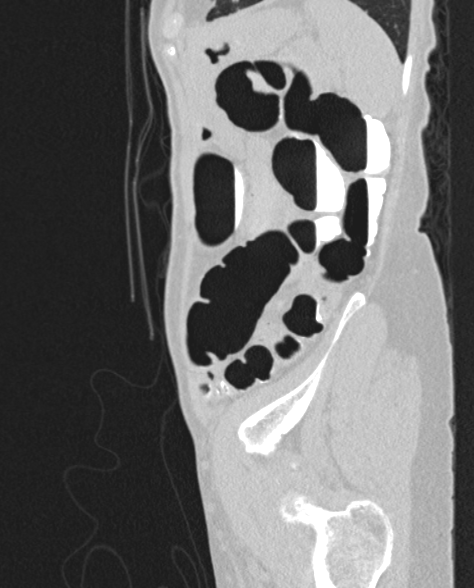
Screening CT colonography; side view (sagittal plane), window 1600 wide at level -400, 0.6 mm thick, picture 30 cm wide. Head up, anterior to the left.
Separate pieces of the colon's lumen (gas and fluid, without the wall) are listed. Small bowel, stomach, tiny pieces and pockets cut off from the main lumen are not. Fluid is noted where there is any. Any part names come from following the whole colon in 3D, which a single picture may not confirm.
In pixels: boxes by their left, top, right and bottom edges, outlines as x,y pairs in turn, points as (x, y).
Position: supine (lying on the back), as the fluid layers on the posterior side.
The plane lies 11 cm left of the midline. 10 separate pieces of colon lumen.
1. Transverse colon: outline (268,232,284,234,297,252,295,262,288,264,289,271,265,302,240,349,223,359,206,350,210,363,194,362,187,340,188,315,196,302,211,301,201,295,205,275,217,265,224,268,224,257,236,247,245,247,247,242); 3.5 cm wide.
2. Transverse colon: (l=194, t=154, r=243, b=244); 3.0 cm wide; about 15% fluid, tagged (920 HU), up to 7 mm deep, fluid at (l=233, t=167, r=243, b=228).
3. Splenic flexure running into the transverse colon: (l=216, t=61, r=284, b=130); 2.3 cm wide.
4. Sigmoid colon: outline (253,346,262,346,269,352,272,362,268,377,264,379,255,377,250,385,243,388,236,387,225,377,226,369,236,360,239,360,242,364,246,364,247,359,245,354); 1.6 cm wide.
5. Transverse colon: (l=273, t=138, r=344, b=210); 3.3 cm wide; about 40% fluid, tagged (1060 HU), up to 20 mm deep, fluid at (l=313, t=143, r=344, b=210).
6. Sigmoid colon: (l=276, t=336, r=297, b=356); 0.9 cm wide.
7. Sigmoid-descending junction: outline (301,295,309,296,315,302,314,319,315,322,321,324,322,327,320,331,313,332,308,336,299,335,290,330,283,319,284,315,292,308,295,298); 1.7 cm wide; gas, with bright residue at its wall.
8. Descending colon near the splenic flexure: outline (298,72,308,83,310,101,333,94,382,124,389,142,386,171,364,168,347,171,318,134,287,125,285,96); 3.4 cm wide; 20% of it is fluid, contrast-tagged, about 1120 HU, up to 18 mm deep, fluid at (l=361, t=113, r=389, b=171).
9. Transverse colon: (l=289, t=220, r=340, b=251); 1.6 cm wide; about 45% fluid, tagged (1130 HU), up to 17 mm deep, fluid at (l=313, t=220, r=340, b=241).
10. Descending colon near the sigmoid colon: outline (366,178,382,178,385,182,381,207,375,219,376,232,371,244,363,246,369,253,361,257,363,264,360,271,347,274,344,280,333,280,326,276,327,269,320,263,319,254,328,243,342,238,351,241,344,227,348,191,352,183); 2.2 cm wide; fluid fills about 25%, contrast-tagged, about 1040 HU, up to 13 mm deep, fluid at (l=365, t=178, r=385, b=245).